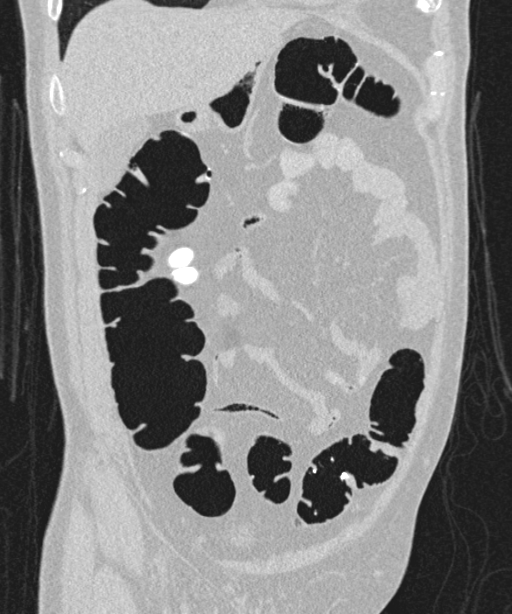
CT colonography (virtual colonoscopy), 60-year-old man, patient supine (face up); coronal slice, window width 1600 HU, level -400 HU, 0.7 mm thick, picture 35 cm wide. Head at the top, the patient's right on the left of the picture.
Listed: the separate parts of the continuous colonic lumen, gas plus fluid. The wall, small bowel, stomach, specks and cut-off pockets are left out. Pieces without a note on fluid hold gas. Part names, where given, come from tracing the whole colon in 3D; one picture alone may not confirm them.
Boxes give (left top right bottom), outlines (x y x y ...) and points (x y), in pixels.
11 separate pieces of colon lumen.
1. Hepatic flexure running into the ascending colon, on the patient's right: outline (165 131 174 131 196 146 206 168 194 182 208 183 206 199 198 207 185 205 196 210 187 224 178 228 156 224 155 228 163 232 146 232 155 243 152 248 142 246 139 253 148 256 151 264 145 270 135 271 137 279 129 284 102 287 100 271 116 271 117 267 98 262 98 244 110 243 97 236 96 211 101 204 112 207 104 198 113 191 126 196 117 186 127 173 145 187 150 185 141 168 133 164 130 167 130 161 148 140 159 141); 3.8 cm wide.
2. Ascending colon near the cecum, on the patient's right: (101 278 205 448); 5.3 cm wide.
3. Transverse colon, on the patient's right: outline (181 249 187 249 191 252 191 257 184 266 193 268 196 273 195 277 192 280 188 281 187 283 175 277 173 273 178 267 170 262 172 254); 1.1 cm wide; fluid-filled, almost no gas, tagged (1140 HU).
4. Sigmoid colon, on the patient's right: outline (191 435 213 441 220 460 214 463 214 467 217 472 226 470 232 482 233 500 219 515 200 514 191 504 182 500 175 490 174 481 177 476 193 474 202 467 200 462 184 465 181 461 182 455 192 450 187 446); 3.1 cm wide.
5. Sigmoid colon, near the midline: (248 437 290 502); 2.3 cm wide.
6. Left colic (splenic) flexure running into the transverse colon, on the patient's left: (275 36 355 104); 2.9 cm wide.
7. Transverse colon near the left colic (splenic) flexure, on the patient's left: (279 104 322 141); 2.3 cm wide.
8. Sigmoid colon, on the patient's left: outline (358 434 369 441 367 448 370 452 380 451 385 455 384 459 388 460 388 456 396 459 392 473 370 485 362 481 362 487 358 487 355 476 346 469 342 471 338 478 350 490 350 493 344 491 347 502 342 509 324 521 305 521 297 509 299 502 312 507 312 501 303 496 303 482 310 467 313 474 317 472 313 460 344 439 351 445 354 435); 2.4 cm wide; gas-filled; some tagged residue lies along the wall.
9. Left colic (splenic) flexure, on the patient's left: outline (357 68 360 68 363 71 363 74 359 82 355 86 352 97 347 98 343 95 345 84 349 77); 0.8 cm wide.
10. Descending colon near the left colic (splenic) flexure, on the patient's left: outline (367 77 373 78 375 84 380 82 383 85 390 86 393 91 391 99 396 98 398 102 397 110 392 115 386 116 381 115 380 113 378 115 374 111 366 109 356 102 356 97); 1.9 cm wide.
11. Sigmoid colon, on the patient's left: (370 349 423 446); 2.9 cm wide.